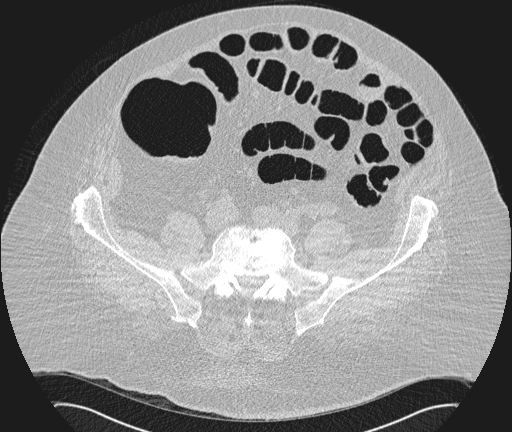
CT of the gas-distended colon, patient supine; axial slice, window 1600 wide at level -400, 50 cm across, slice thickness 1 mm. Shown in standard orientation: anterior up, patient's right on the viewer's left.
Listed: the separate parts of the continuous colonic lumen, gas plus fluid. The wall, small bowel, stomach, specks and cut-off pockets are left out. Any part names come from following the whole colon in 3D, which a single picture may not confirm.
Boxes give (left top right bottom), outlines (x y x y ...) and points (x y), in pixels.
Height: about 5 cm below the top of the iliac crests. Colon lumen: 6 pieces.
Loop of colon, on the patient's right, at (121 78 215 157): 7.2 cm wide, filled with gas. Loop of colon, near the midline, at (247 59 259 75): 0.9 cm wide, gas-filled, no fluid. Loop of colon, near the midline, at (258 60 285 90): 2.2 cm wide, gas only. Loop of colon, on the patient's left, at outline (293 71 298 75 298 77 293 90 289 94 287 94 285 92 286 85 290 74): 0.9 cm wide, filled with gas. Loop of colon, on the patient's left, at outline (302 82 310 82 313 89 306 101 301 103 296 99 295 94 301 86): 1.3 cm wide, no fluid. Loop of colon, on the patient's left, at (360 134 388 162): 2.1 cm wide, filled with gas.
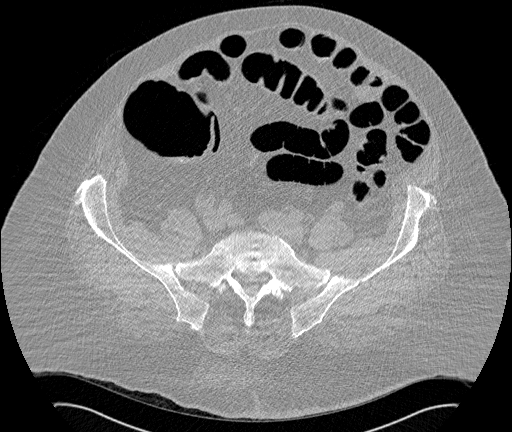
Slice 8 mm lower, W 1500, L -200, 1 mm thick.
Colon lumen: 5 pieces.
Loop of colon, on the patient's right, at (124 80 213 156): 6.2 cm wide, gas-filled, no fluid. Loop of colon, on the patient's right, at (213 116 219 151): 0.4 cm wide, no fluid. Loop of colon, near the midline, at outline (254 53 269 55 274 63 280 60 282 62 285 61 300 71 289 97 286 98 281 95 286 77 285 72 278 79 274 90 265 85 265 79 262 75 258 77 256 82 246 78 242 71 242 64 244 59): 2.3 cm wide, gas-filled, no fluid. Loop of colon, on the patient's left, at outline (308 76 315 82 315 86 322 93 322 97 312 110 309 110 307 106 310 100 309 98 301 104 296 103 294 100 296 92 304 79): 1.7 cm wide, filled with gas. Loop of colon, on the patient's left, at outline (375 129 381 130 385 134 385 153 382 153 379 156 377 159 378 162 365 165 358 161 357 153 359 151 363 152 365 150 364 145 371 142 367 138 367 134): 1.6 cm wide, gas-filled, no fluid.
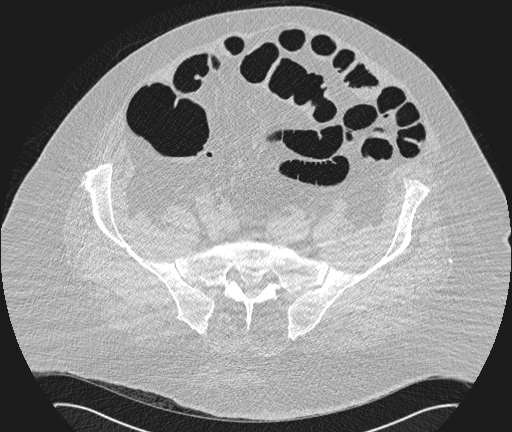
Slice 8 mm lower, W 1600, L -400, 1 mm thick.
Colon lumen: 4 pieces.
Loop of colon, on the patient's right, at (127 83 208 156): 4.7 cm wide, gas only. Loop of colon, near the midline, at outline (265 43 271 43 276 47 278 52 277 56 270 64 263 79 251 82 241 73 240 67 246 56 260 48): 2.5 cm wide, no fluid. Loop of colon, on the patient's left, at outline (282 59 289 59 298 64 307 74 313 73 322 77 319 85 321 89 325 88 322 96 335 107 335 113 331 118 318 121 313 115 317 104 312 103 311 99 298 104 294 100 293 93 284 98 270 89 271 77): 3.1 cm wide, gas-filled, no fluid. Loop of colon, on the patient's left, at (362 138 391 159): 1.9 cm wide, gas-filled, no fluid.